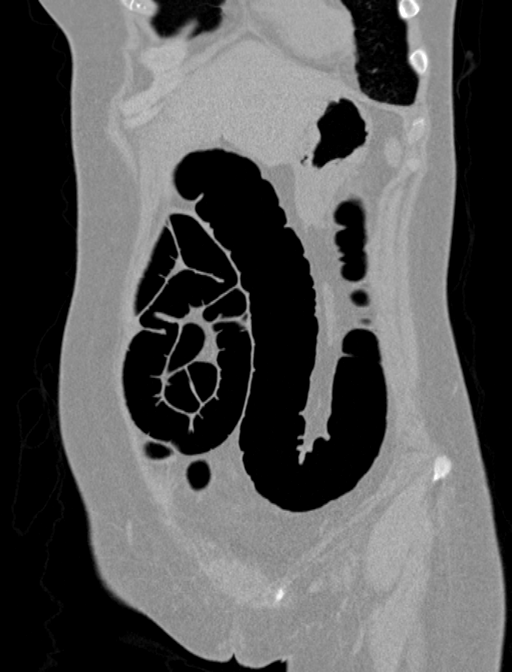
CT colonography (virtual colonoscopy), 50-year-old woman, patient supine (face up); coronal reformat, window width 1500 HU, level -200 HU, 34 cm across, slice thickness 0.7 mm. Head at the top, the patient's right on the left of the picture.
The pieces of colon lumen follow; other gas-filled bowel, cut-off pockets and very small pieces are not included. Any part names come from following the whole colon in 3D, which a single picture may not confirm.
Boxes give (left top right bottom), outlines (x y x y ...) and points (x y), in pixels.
The open lumen of the colon shows in 3 places.
1. Transverse colon, across the midline: outline (214 149 255 164 283 211 282 226 293 231 308 263 317 332 305 404 297 412 304 421 296 436 302 443 295 447 300 466 316 439 331 438 338 361 353 356 343 351 344 337 366 330 377 342 385 388 377 454 351 489 309 510 270 501 245 468 239 441 256 371 250 293 232 251 196 211 204 193 184 198 175 181 187 155); 4.7 cm wide; gas only.
2. Transverse colon near the splenic flexure, on the patient's left: (335 202 364 280); 1.6 cm wide; no fluid.
3. Transverse colon, on the patient's left: (353 291 365 304); 0.8 cm wide; filled with gas.